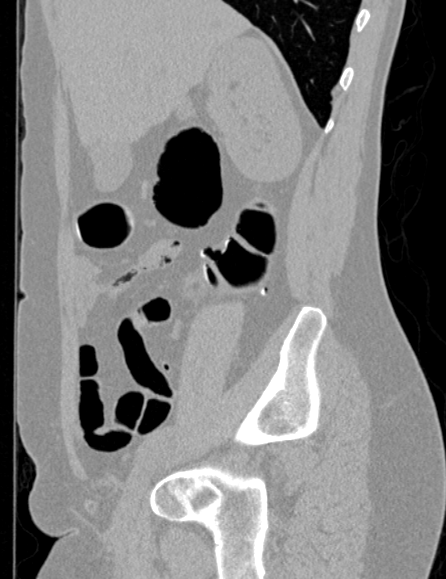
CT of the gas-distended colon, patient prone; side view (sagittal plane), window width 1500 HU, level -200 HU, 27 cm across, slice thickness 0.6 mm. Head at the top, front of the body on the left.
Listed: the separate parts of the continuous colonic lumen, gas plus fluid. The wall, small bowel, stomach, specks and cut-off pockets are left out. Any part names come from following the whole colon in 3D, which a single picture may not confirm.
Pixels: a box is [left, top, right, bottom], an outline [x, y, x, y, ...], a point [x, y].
The plane lies 5 cm right of the midline. The open lumen of the colon shows in 4 places.
1. Transverse colon: [76, 204, 127, 247]; 2.6 cm wide; a little fluid, tagged bright, near 340 HU, up to 4 mm deep, fluid at [76, 226, 82, 238].
2. Transverse colon running into the hepatic flexure: [153, 129, 221, 226]; 3.8 cm wide; gas-filled, no fluid.
3. Ascending colon near the cecum: outline [231, 238, 245, 251, 252, 255, 263, 257, 264, 269, 257, 279, 244, 284, 235, 285, 230, 283, 220, 271, 216, 261, 205, 252, 206, 249, 210, 248, 211, 251, 219, 251, 222, 255, 228, 248, 223, 243, 227, 239, 231, 240]; 2.1 cm wide; almost all gas.
4. Ascending colon: [237, 210, 274, 252]; 1.9 cm wide; gas only.